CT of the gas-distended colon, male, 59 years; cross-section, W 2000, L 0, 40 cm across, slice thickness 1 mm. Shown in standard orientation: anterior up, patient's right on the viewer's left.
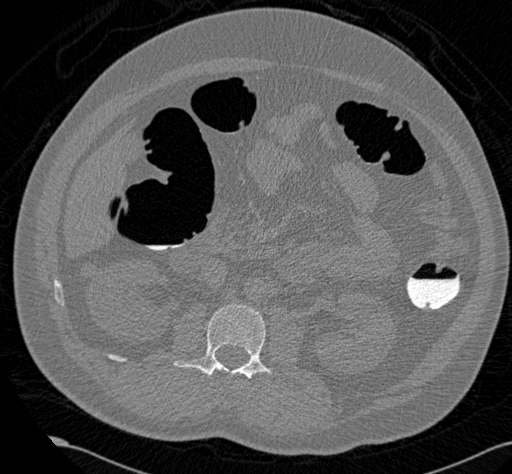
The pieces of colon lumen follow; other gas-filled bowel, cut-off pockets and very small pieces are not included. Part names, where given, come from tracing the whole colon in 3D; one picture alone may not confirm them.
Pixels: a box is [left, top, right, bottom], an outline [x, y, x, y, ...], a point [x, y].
The fluid lies against the posterior wall of the bowel, so the patient is supine (lying on the back).
Height: about 7 cm above the top of the iliac crests. The open lumen of the colon shows in 5 places.
1. Ascending colon near the right colic (hepatic) flexure, on the patient's right: [111, 199, 119, 217]; 0.5 cm wide; no fluid.
2. Transverse colon running into the right colic (hepatic) flexure, on the patient's right: outline [169, 108, 183, 110, 198, 128, 213, 169, 213, 198, 200, 231, 193, 230, 192, 236, 184, 237, 178, 247, 152, 249, 122, 234, 118, 221, 122, 209, 124, 216, 128, 213, 126, 192, 131, 186, 146, 180, 167, 185, 173, 174, 149, 161, 147, 155, 153, 149, 145, 146, 151, 139, 144, 138, 144, 131, 154, 117]; 5.0 cm wide; a little fluid, contrast-tagged, about 730 HU, up to 5 mm deep, fluid at [144, 244, 173, 249].
3. Transverse colon, near the midline: [191, 78, 255, 131]; 3.7 cm wide; gas-filled, no fluid.
4. Transverse colon, on the patient's left: outline [351, 101, 385, 110, 387, 118, 397, 117, 393, 126, 396, 132, 406, 121, 424, 156, 421, 167, 409, 174, 386, 171, 383, 162, 391, 157, 387, 149, 376, 161, 366, 161, 357, 151, 360, 146, 348, 137, 345, 125, 336, 117, 340, 106]; 3.2 cm wide; gas-filled, no fluid.
5. Descending colon, on the patient's left: [411, 264, 457, 308]; 2.8 cm wide; 80% of it is fluid, contrast-tagged, about 950 HU, up to 26 mm deep, fluid at [411, 276, 457, 308].